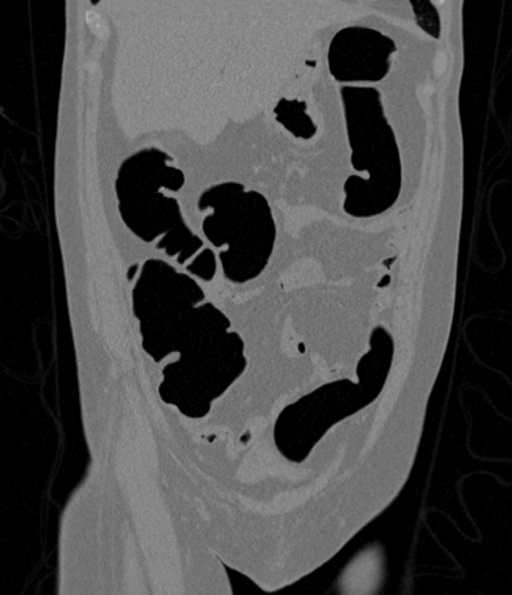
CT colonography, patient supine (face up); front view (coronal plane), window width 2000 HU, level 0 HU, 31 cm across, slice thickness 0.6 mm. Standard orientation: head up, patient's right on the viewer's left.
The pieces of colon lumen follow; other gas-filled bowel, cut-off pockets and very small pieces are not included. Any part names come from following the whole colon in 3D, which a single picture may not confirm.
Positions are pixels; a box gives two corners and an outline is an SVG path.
The open lumen of the colon shows in 7 places.
Transverse colon, on the patient's right, at outline M151 150L165 154V166L182 173V183L176 189L161 184L156 190L163 197L175 200L183 225L201 242L182 262L178 260L180 250L169 254L165 246H158L167 230L147 241L128 226L120 210L116 183L122 165L132 156Z: 2.7 cm wide, no fluid. Cecum, on the patient's right, at outline M148 260L162 261L178 275L190 278L202 293L192 303L193 308L210 303L227 319L226 333L234 332L242 343L241 371L210 399L208 410L198 417L183 413L173 402L163 400L160 393L165 379L163 370L179 361L181 352L172 350L155 360L143 346L133 290Z: 3.6 cm wide, gas only. Transverse colon, on the patient's right, at outline M205 250H209L212 253L214 261L213 274L209 279H206L205 277L196 274L187 267L188 265L193 263V261L200 253Z: 1.3 cm wide, gas only. Transverse colon near the right colic (hepatic) flexure, near the midline, at x1=200 y1=183 x2=274 y2=281: 3.4 cm wide, gas-filled, no fluid. Sigmoid colon, on the patient's left, at outline M376 328L389 336L392 347L379 392L367 404L332 423L302 459H290L275 439L281 412L332 382L348 380L358 384V364L371 350Z: 2.7 cm wide, no fluid. Left colic (splenic) flexure, on the patient's left, at x1=329 y1=28 x2=394 y2=80: 3.1 cm wide, gas only. Transverse colon near the left colic (splenic) flexure, on the patient's left, at x1=342 y1=87 x2=399 y2=216: 2.6 cm wide, gas only.